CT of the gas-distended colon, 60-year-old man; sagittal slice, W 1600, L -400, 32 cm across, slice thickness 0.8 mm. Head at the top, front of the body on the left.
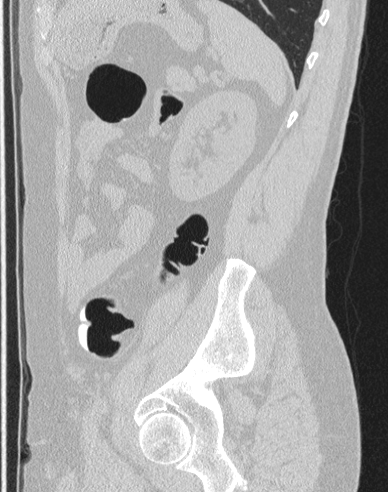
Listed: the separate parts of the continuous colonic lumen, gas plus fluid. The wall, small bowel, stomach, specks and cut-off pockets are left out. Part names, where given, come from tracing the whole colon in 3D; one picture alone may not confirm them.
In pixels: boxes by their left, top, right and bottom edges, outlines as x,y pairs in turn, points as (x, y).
The fluid lies against the front wall of the bowel, so the patient is prone (face down).
The plane lies 7 cm left of the midline. Colon lumen: 3 pieces.
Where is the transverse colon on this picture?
(l=86, t=64, r=145, b=121), 4.2 cm wide, no fluid.
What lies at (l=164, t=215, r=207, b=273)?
Descending colon near the sigmoid colon, 1.9 cm wide, gas only.
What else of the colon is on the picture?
Sigmoid colon near the descending colon, outline (95,299,107,301,112,306,105,307,111,313,118,313,132,321,133,324,110,335,110,339,118,343,118,347,110,355,98,354,93,350,86,349,80,342,81,310), 2.8 cm wide, fluid fills about 15%, tagged bright, near 620 HU, up to 11 mm deep, fluid at (l=79, t=308, r=91, b=349).